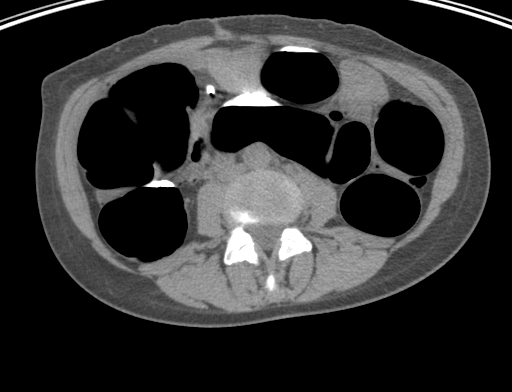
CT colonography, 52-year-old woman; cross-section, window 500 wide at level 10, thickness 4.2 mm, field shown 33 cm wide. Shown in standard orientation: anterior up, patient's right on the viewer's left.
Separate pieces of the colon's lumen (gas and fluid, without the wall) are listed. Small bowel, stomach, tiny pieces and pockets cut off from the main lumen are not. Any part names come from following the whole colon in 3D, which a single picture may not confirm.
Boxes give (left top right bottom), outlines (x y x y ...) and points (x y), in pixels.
Position: prone (lying on the front), as the fluid layers on the anterior side.
Height: about 4 cm above the top of the iliac crests. Colon lumen: 8 pieces.
| Part | Side | Place | Width | Content |
| --- | --- | --- | --- | --- |
| cecum | on the patient's right | (79 102 152 187) | 4.0 cm | gas-filled, no fluid |
| ascending colon | on the patient's right | (100 181 185 259) | 4.1 cm | 5% of it is fluid, tagged (1220 HU), up to 5 mm deep, fluid at (149 181 173 188) |
| cecum | on the patient's right | outline (163 65 183 68 191 77 195 92 193 104 188 102 183 106 184 150 179 161 174 163 165 161 167 150 155 142 143 122 145 114 113 92 118 83 130 76) | 3.4 cm | no fluid |
| sigmoid colon | across the midline | outline (244 94 260 94 281 108 324 118 330 133 321 159 323 172 281 153 262 139 234 149 222 146 216 138 215 119 226 102) | 3.1 cm | fluid fills about 10%, tagged bright, near 1460 HU, up to 10 mm deep, fluid at (223 94 280 108) |
| transverse colon | near the midline | (263 46 336 101) | 3.4 cm | about 10% fluid, contrast-tagged, about 430 HU, up to 6 mm deep, fluid at (278 46 319 54) |
| sigmoid colon | on the patient's left | (330 123 368 181) | 2.2 cm | no fluid |
| descending colon | on the patient's left | (341 175 418 234) | 3.6 cm | filled with gas |
| transverse colon | on the patient's left | (376 108 442 172) | 3.8 cm | gas only |